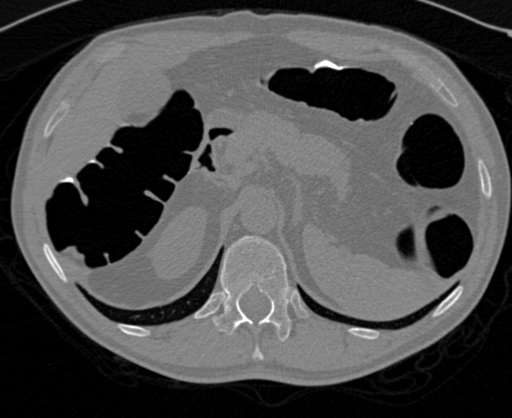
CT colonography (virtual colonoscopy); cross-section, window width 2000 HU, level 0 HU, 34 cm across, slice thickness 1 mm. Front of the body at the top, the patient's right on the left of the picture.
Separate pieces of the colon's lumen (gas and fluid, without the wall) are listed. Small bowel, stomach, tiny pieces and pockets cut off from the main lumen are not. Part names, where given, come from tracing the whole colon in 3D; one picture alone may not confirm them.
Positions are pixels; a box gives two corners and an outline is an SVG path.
Position: prone (face down), as the fluid layers on the front side.
Height: about 15 cm above the top of the iliac crests. The open lumen of the colon shows in 5 places.
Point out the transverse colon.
Transverse colon running into the hepatic flexure, on the patient's right, outline M177 91L191 98L202 133L195 149L182 151L191 156L185 174L178 180L161 175L173 184L166 200L142 191L162 205L156 222L145 234L135 229L140 242L119 259L111 262L104 251L103 265H87L74 244L57 250L46 205L58 181L74 179L86 207L89 198L78 173L89 164L103 169L96 157L103 149L124 151L111 142L116 132L145 127Z, 3.8 cm wide, a little fluid, tagged bright, near 790 HU, up to 4 mm deep, fluid at x1=58 y1=178 x2=75 y2=183; on the patient's left, outline M323 60L377 74L392 83L394 87L388 100L395 97L388 110L374 119H349L333 109L309 105L269 88L277 71L298 68L313 74L315 64Z, 3.3 cm wide, about 5% fluid, contrast-tagged, about 1070 HU, fluid at x1=313 y1=60 x2=346 y2=72; on the patient's left, x1=397 y1=114 x2=463 y2=187, 3.8 cm wide, gas-filled, no fluid.
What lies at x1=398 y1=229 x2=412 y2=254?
Descending colon, 1.0 cm wide, no fluid.
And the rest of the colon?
Descending colon, on the patient's left, x1=426 y1=215 x2=472 y2=277, 2.9 cm wide, filled with gas.